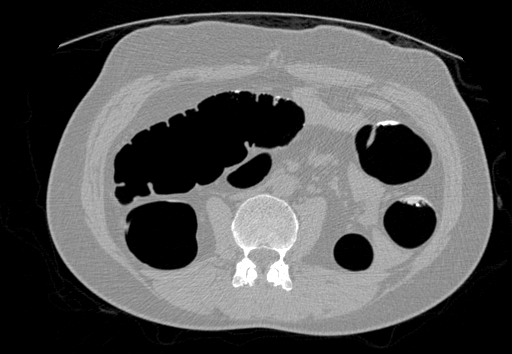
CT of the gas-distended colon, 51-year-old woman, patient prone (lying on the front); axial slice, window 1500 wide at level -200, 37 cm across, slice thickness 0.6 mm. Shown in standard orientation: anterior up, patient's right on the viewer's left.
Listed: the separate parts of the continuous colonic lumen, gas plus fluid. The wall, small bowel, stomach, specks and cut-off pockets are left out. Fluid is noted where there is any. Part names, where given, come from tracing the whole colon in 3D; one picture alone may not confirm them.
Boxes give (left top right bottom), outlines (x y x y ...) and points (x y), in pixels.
Height: about 7 cm above the iliac crests. 5 separate pieces of colon lumen.
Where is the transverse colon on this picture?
On the patient's right, outline (229 92 248 92 256 102 261 94 269 95 274 107 280 99 291 101 302 110 302 126 282 145 268 147 253 142 250 146 245 140 246 155 224 166 208 183 196 181 187 191 157 193 148 181 149 193 136 194 129 202 121 202 116 188 126 183 114 178 115 159 121 149 131 145 138 133 161 122 169 127 170 118 178 114 185 117 187 110 197 112 204 100), 4.9 cm wide; on the patient's left, (356 120 430 183), 3.9 cm wide, a little fluid, tagged bright, near 680 HU, up to 5 mm deep, fluid at (378 120 399 126); on the patient's left, (384 197 435 247), 3.2 cm wide, 5% of it is fluid, tagged (280 HU), up to 8 mm deep, fluid at (404 197 419 207).
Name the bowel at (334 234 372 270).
Descending colon, 2.5 cm wide.
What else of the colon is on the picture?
Ascending colon near the hepatic flexure, on the patient's right, (126 202 196 268), 4.7 cm wide.
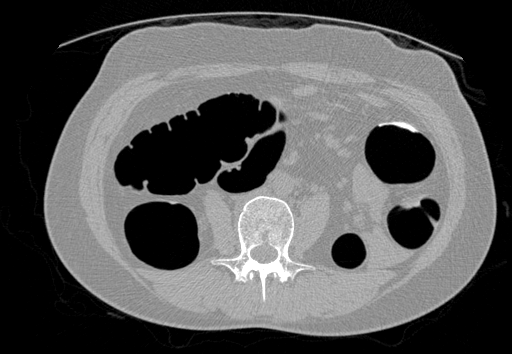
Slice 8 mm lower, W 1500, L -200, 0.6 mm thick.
The open lumen of the colon shows in 5 places.
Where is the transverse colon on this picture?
On the patient's right, outline (232 93 256 99 258 111 263 102 275 111 270 126 244 137 246 150 239 159 221 158 219 168 209 180 199 182 194 177 193 187 185 193 151 192 146 178 141 181 141 188 120 183 115 162 125 147 133 148 131 141 138 134 146 130 151 134 152 127 161 123 171 131 171 119 182 115 187 120 186 114 191 111 200 116 201 104), 4.3 cm wide; on the patient's left, (365 122 434 182), 4.3 cm wide, about 5% fluid, tagged bright, near 630 HU, fluid at (390 122 418 133); on the patient's left, outline (426 199 432 200 437 205 438 218 435 219 426 212 425 214 432 227 430 235 419 246 406 247 391 234 388 215 396 207 399 207 398 211 421 208 421 201), 2.7 cm wide.
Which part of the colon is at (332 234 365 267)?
Descending colon, 2.3 cm wide.
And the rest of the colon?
Ascending colon near the hepatic flexure, on the patient's right, (125 202 198 269), 4.6 cm wide.
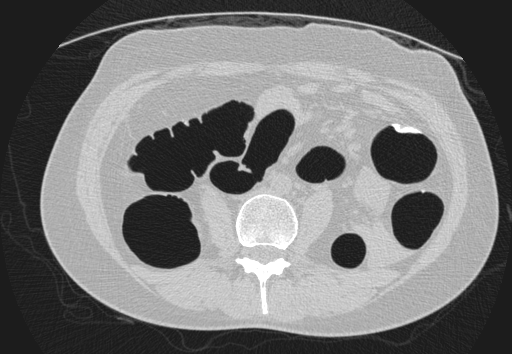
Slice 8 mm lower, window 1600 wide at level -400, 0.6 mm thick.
The open lumen of the colon shows in 5 places.
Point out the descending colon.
On the patient's left, (332 234 364 267), 2.3 cm wide.
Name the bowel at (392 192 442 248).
Transverse colon, 3.2 cm wide.
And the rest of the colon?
Ascending colon, on the patient's right, (123 195 199 267), 4.8 cm wide.
Transverse colon near the hepatic flexure, on the patient's right, outline (231 101 243 103 253 112 242 134 244 148 240 154 224 155 213 149 214 158 201 175 191 168 192 182 174 191 151 188 145 174 131 168 130 159 138 155 136 147 145 137 154 140 156 132 167 129 173 138 172 128 179 122 189 127 189 121 197 119 201 124 204 114), 3.6 cm wide.
Transverse colon, on the patient's left, (371 124 436 182), 4.0 cm wide, 5% of it is fluid, tagged bright, near 600 HU, up to 7 mm deep, fluid at (393 124 421 133).